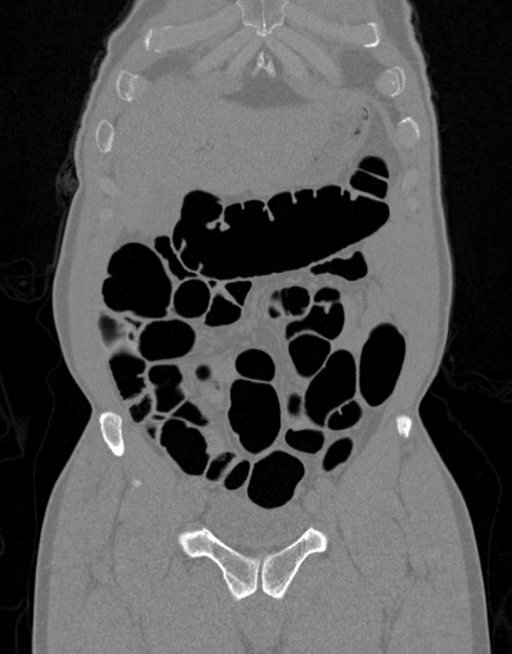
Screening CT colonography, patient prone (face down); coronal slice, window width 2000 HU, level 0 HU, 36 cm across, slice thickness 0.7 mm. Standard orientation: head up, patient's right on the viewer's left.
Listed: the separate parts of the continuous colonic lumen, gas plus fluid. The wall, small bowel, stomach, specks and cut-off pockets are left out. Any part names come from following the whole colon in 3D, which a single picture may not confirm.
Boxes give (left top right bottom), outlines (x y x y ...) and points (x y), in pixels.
The open lumen of the colon shows in 8 places.
1. Colonic loop, on the patient's right: (103 243 170 316); 3.9 cm wide; gas-filled, no fluid.
2. Colonic loop, across the midline: (173 185 388 279); 4.3 cm wide; no fluid.
3. Colonic loop, near the midline: (229 380 279 452); 3.5 cm wide; gas-filled, no fluid.
4. Colonic loop, near the midline: (248 452 303 507); 3.1 cm wide; filled with gas.
5. Colonic loop, on the patient's left: outline (343 439 348 439 350 441 351 447 349 453 344 460 338 462 332 468 327 470 324 466 324 460 328 452 328 449 336 441); 1.4 cm wide; no fluid.
6. Colonic loop, on the patient's left: outline (358 171 385 182 386 189 384 196 379 197 374 193 353 187 350 182 352 176); 1.2 cm wide; gas only.
7. Colonic loop, on the patient's left: outline (370 157 381 160 386 169 387 176 374 173 360 167 360 164 363 160); 1.0 cm wide; gas only.
8. Colonic loop, on the patient's left: (360 325 404 405); 2.9 cm wide; filled with gas.